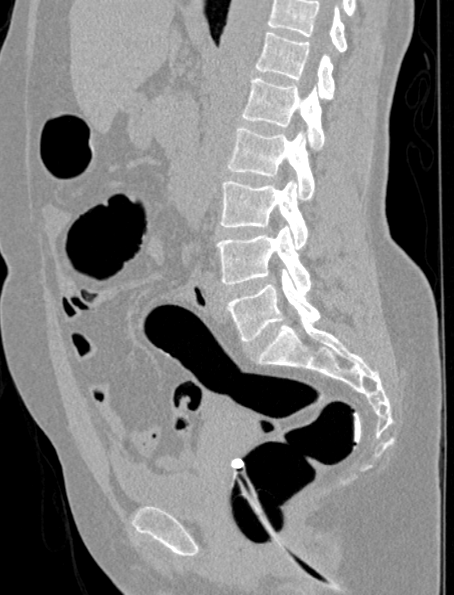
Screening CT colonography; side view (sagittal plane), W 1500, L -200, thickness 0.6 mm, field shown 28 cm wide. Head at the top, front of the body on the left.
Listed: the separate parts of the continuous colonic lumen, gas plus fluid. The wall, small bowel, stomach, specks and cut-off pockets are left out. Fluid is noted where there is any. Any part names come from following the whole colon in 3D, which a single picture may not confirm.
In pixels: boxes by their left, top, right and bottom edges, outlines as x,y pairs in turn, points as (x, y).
Position: supine (face up), as the fluid layers on the back side.
The plane lies 1 cm left of the midline. The open lumen of the colon shows in 5 places.
1. Transverse colon: (l=41, t=116, r=94, b=178); 3.1 cm wide; 5% of it is fluid, up to 4 mm deep, fluid at (l=88, t=133, r=94, b=150).
2. Transverse colon near the right colic (hepatic) flexure: (l=66, t=194, r=145, b=279); 3.7 cm wide.
3. Sigmoid colon near the rectum: outline (165,305,182,307,195,315,241,373,300,382,311,387,316,397,292,413,271,417,240,404,227,393,208,388,146,334,148,315); 2.8 cm wide.
4. Rectum: outline (236,483,239,491,236,495,241,496,246,500,247,505,268,536,266,540,255,541,248,538,241,530,234,517,232,495); 1.2 cm wide; gas-filled; some tagged residue lies along the wall.
5. Rectum: outline (334,402,344,403,358,415,357,447,331,464,303,456,313,469,313,478,277,506,282,522,276,530,260,501,261,489,255,488,243,458,270,441,287,444,286,433,309,426); 3.2 cm wide; about 5% fluid, tagged bright, near 600 HU, up to 6 mm deep, fluid at (l=351, t=411, r=360, b=450).